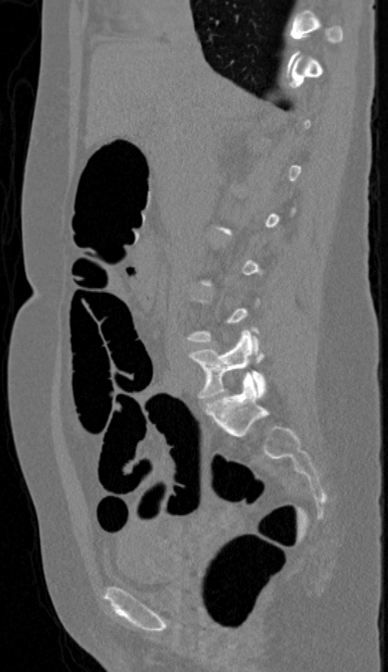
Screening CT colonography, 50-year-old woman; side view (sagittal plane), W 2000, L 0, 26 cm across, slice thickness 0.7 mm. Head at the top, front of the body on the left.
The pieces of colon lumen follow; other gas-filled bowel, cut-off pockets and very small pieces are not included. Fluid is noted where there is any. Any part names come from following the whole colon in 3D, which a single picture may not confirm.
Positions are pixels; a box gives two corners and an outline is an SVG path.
The fluid lies against the back wall of the bowel, so the patient is supine (face up).
The plane lies 2 cm right of the midline. Colon lumen: 4 pieces.
1. Transverse colon near the right colic (hepatic) flexure: x1=72 y1=140 x2=148 y2=262; 4.6 cm wide; a little fluid, tagged (390 HU), up to 4 mm deep, fluid at x1=133 y1=231 x2=138 y2=242.
2. Rectum: outline M245 535L255 536L278 548L284 562L268 576L245 619L238 625H223L214 619L205 604V578L212 561L223 548Z; 3.6 cm wide.
3. Sigmoid colon: x1=212 y1=455 x2=263 y2=502; 2.5 cm wide.
4. Rectum near the sigmoid colon: x1=259 y1=506 x2=307 y2=544; 2.5 cm wide; about 30% fluid, tagged bright, near 310 HU, up to 10 mm deep, fluid at x1=293 y1=506 x2=307 y2=544.